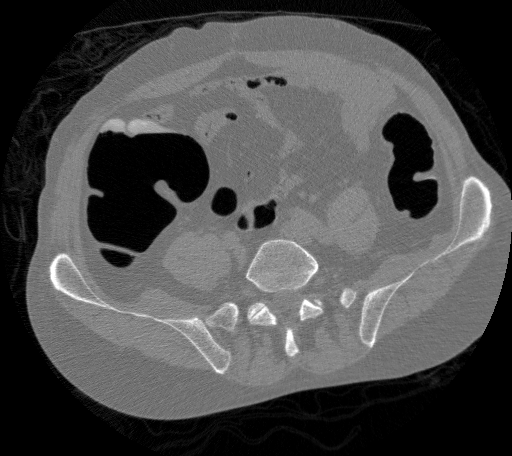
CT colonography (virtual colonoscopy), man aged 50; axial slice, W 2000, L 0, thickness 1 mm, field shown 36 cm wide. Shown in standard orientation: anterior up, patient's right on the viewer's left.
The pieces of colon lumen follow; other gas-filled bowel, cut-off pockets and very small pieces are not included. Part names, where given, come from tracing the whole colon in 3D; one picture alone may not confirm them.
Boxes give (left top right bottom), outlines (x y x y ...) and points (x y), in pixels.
The fluid lies against the anterior wall of the bowel, so the patient is prone (lying on the front).
Level: about 4 cm below the top of the iliac crests. 4 separate pieces of colon lumen.
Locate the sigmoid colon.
On the patient's right, (212 188 235 214), 1.5 cm wide, gas-filled, no fluid; sigmoid colon near the descending colon, on the patient's left, (383 114 436 217), 2.5 cm wide, filled with gas.
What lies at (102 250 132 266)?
Cecum-ascending junction, 0.9 cm wide, gas-filled, no fluid.
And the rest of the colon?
Cecum near the ascending colon, on the patient's right, (88 118 208 251), 5.0 cm wide, fluid fills about 10%, tagged (280 HU), up to 14 mm deep, fluid at (97 118 177 137).